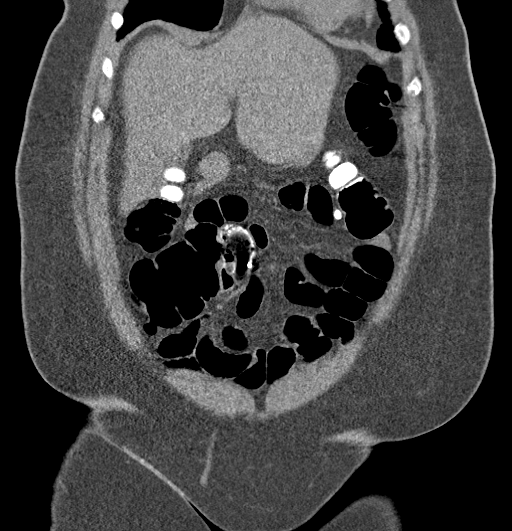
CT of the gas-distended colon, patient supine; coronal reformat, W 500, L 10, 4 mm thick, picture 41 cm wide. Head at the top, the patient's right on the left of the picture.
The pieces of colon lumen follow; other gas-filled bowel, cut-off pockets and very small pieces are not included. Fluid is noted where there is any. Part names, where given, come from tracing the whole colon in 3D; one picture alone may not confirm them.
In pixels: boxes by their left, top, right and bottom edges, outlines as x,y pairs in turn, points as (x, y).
The open lumen of the colon shows in 7 places.
1. Loop of colon, on the patient's right: outline (145,208,173,220,167,218,165,222,171,227,150,238,165,239,162,245,152,251,145,249,127,234,140,234,141,226,130,222,130,217); 1.8 cm wide.
2. Loop of colon, on the patient's right: outline (207,224,215,227,216,243,224,239,222,228,226,225,245,231,253,243,251,266,240,276,229,260,216,258,212,265,217,287,207,299,201,293,198,295,203,305,195,315,184,316,179,305,173,303,171,308,178,322,163,326,152,321,146,298,132,286,133,267,146,260,158,273,158,257,177,244,184,251,200,255,186,236,189,238,189,232); 3.9 cm wide; gas, with bright residue at its wall.
3. Loop of colon, on the patient's right: outline (166,186,176,187,180,191,179,198,174,202,170,203,174,204,175,207,178,209,177,215,173,215,167,211,163,211,157,206,155,207,151,204,153,201,157,199,165,201,167,205,171,202,168,201,166,197,161,195,163,189); 1.2 cm wide; 50% of it is fluid, tagged bright, near 980 HU, fluid at (l=161, t=186, r=180, b=202).
4. Loop of colon, on the patient's right: (l=167, t=169, r=182, b=180); 0.9 cm wide; filled with fluid, tagged (760 HU).
5. Loop of colon, on the patient's left: outline (292,317,305,320,310,328,317,332,315,336,316,338,326,339,328,341,326,349,313,357,302,353,299,348,301,344,294,340,286,331,287,322); 1.7 cm wide.
6. Loop of colon, on the patient's left: outline (346,161,353,165,353,176,370,185,373,199,383,200,382,211,391,214,390,223,371,237,356,236,349,229,346,221,348,211,338,198,343,188,334,186,330,181,334,168); 2.9 cm wide; about 25% fluid, contrast-tagged, about 960 HU, fluid at (l=330, t=161, r=370, b=191).
7. Loop of colon, on the patient's left: outline (368,68,376,69,383,77,385,85,381,93,387,102,380,99,376,103,388,110,389,115,386,119,391,122,393,129,390,145,381,153,373,150,380,144,379,142,368,144,360,136,360,133,373,125,367,124,357,130,354,129,346,111,350,89,357,84,370,89,374,86,359,79,360,74); 2.6 cm wide.